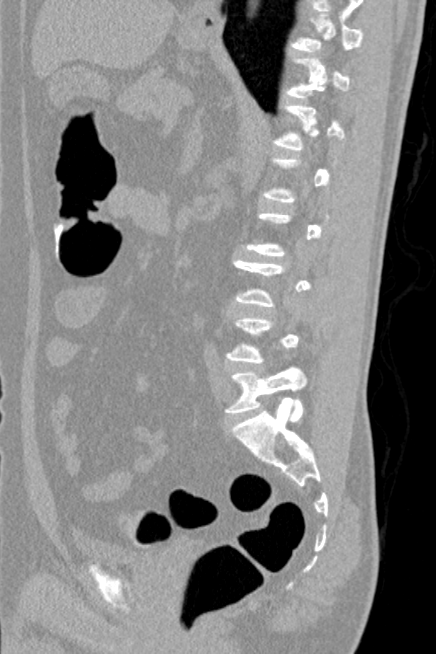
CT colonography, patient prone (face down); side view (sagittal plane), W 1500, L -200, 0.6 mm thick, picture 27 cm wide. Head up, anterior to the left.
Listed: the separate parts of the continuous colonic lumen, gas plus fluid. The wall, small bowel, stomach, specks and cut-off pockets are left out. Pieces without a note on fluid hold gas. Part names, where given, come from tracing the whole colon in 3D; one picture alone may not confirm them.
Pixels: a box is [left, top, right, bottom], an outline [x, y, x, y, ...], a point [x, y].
The plane lies 2 cm left of the midline. Colon lumen: 6 pieces.
1. Loop of colon: [54, 114, 120, 276]; 3.3 cm wide; under 5% fluid, tagged (550 HU), up to 7 mm deep, fluid at [54, 225, 64, 257].
2. Loop of colon: [137, 514, 170, 542]; 1.6 cm wide.
3. Loop of colon: [170, 491, 216, 527]; 1.9 cm wide.
4. Rectum: outline [221, 546, 230, 546, 238, 551, 259, 572, 262, 581, 237, 601, 196, 615, 188, 627, 182, 615, 195, 564, 202, 556]; 3.4 cm wide.
5. Loop of colon: [231, 475, 269, 509]; 2.1 cm wide.
6. Loop of colon: outline [286, 502, 294, 504, 300, 510, 303, 532, 284, 565, 272, 571, 249, 554, 239, 537, 246, 532, 257, 532, 266, 528, 273, 510]; 2.4 cm wide.